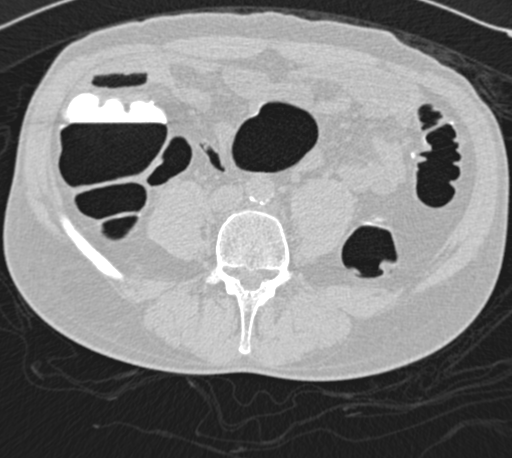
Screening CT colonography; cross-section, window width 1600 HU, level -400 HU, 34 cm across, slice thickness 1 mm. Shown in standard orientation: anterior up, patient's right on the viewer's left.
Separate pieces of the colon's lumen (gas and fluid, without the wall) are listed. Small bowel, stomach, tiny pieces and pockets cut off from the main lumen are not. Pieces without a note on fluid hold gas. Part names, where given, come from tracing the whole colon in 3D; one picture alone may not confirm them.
Boxes give (left top right bottom), outlines (x y x y ...) and points (x y), in pixels.
Patient prone (face down): fluid settles along the front wall.
Level: at the iliac crests. The open lumen of the colon shows in 7 places.
1. Cecum, on the patient's right: (59 94 165 185); 5.2 cm wide; about 30% fluid, tagged (790 HU), up to 21 mm deep, fluid at (68 94 165 125).
2. Cecum-ascending junction, on the patient's right: (76 183 145 218); 1.9 cm wide.
3. Cecum-ascending junction, on the patient's right: (104 217 135 237); 1.2 cm wide.
4. Sigmoid colon, near the midline: (233 103 317 171); 4.0 cm wide.
5. Descending colon, on the patient's left: (342 227 395 276); 2.6 cm wide.
6. Sigmoid colon near the descending colon, on the patient's left: (417 125 459 206); 2.1 cm wide.
7. Sigmoid colon, on the patient's left: (420 106 440 128); 0.9 cm wide.